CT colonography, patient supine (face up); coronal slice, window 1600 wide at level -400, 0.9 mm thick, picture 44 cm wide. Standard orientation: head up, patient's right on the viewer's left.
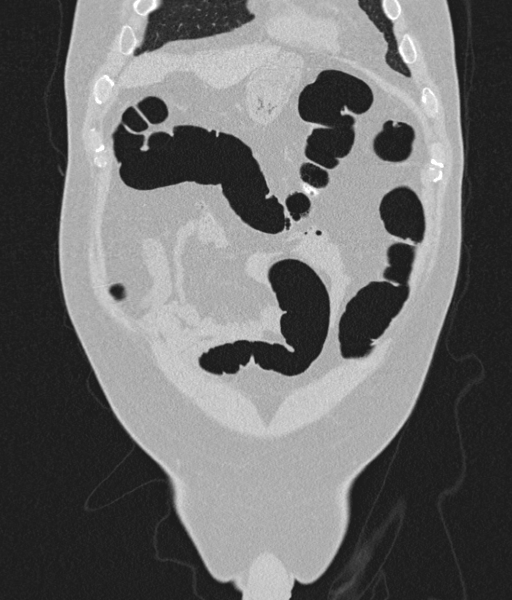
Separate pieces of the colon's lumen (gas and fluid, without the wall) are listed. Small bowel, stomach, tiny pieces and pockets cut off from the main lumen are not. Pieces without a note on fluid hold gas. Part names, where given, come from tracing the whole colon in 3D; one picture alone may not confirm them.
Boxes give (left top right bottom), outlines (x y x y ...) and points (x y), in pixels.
Colon lumen: 11 pieces.
| Part | Side | Place | Width | Content |
| --- | --- | --- | --- | --- |
| cecum | on the patient's right | (110 285 122 298) | 0.9 cm | gas |
| transverse colon near the hepatic flexure | on the patient's right | outline (121 124 129 133 142 135 142 152 150 148 151 135 163 132 173 137 179 126 214 130 216 137 220 132 238 139 249 148 261 172 268 189 264 198 276 198 282 206 283 218 288 219 288 228 285 221 281 230 272 233 245 222 232 208 221 183 185 180 148 189 125 183 113 135) | 4.6 cm | gas |
| hepatic flexure | on the patient's right | outline (130 107 145 122 147 126 145 129 137 131 131 129 123 122 122 116) | 1.3 cm | gas |
| hepatic flexure | on the patient's right | (138 97 167 123) | 1.9 cm | gas |
| sigmoid colon | across the midline | outline (289 259 308 266 327 293 327 330 316 357 297 374 263 368 252 353 233 373 214 373 202 367 200 358 204 353 237 341 278 344 289 352 295 351 281 331 281 318 287 311 279 305 269 279 272 266) | 4.0 cm | gas |
| transverse colon | on the patient's left | outline (296 193 301 193 304 195 308 199 309 206 307 212 306 210 299 212 299 218 295 220 290 213 291 211 288 209 286 200 287 198) | 1.7 cm | gas |
| transverse colon | on the patient's left | outline (330 70 361 80 370 89 372 100 360 113 346 104 340 109 341 116 352 117 353 140 348 152 335 156 336 164 328 168 306 156 306 148 313 130 332 128 305 120 299 112 299 98 322 72) | 3.6 cm | gas |
| transverse colon | on the patient's left | (301 163 327 186) | 1.5 cm | gas-filled; some tagged residue lies along the wall |
| descending colon near the sigmoid colon | on the patient's left | outline (395 244 412 248 406 298 382 333 369 339 371 347 367 352 362 356 344 357 339 324 347 304 371 282 385 281 394 287 401 284 384 274 391 266 389 249) | 3.8 cm | gas |
| descending colon | on the patient's left | (374 121 413 160) | 2.9 cm | gas |
| descending colon | on the patient's left | (380 187 423 241) | 3.5 cm | gas |